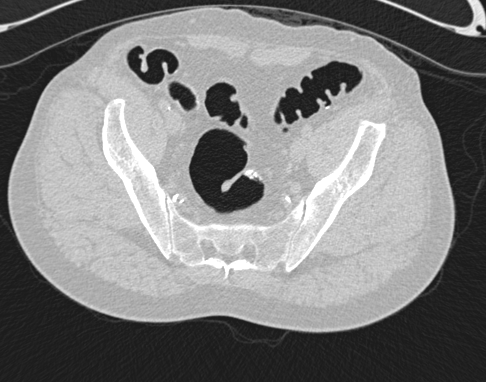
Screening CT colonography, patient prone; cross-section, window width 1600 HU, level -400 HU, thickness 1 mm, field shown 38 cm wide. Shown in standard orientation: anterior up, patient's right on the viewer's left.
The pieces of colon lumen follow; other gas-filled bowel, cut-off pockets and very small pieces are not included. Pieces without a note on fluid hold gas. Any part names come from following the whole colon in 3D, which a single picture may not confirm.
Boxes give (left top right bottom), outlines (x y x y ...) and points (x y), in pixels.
The slice lies about 9 cm below the top of the iliac crests. Colon lumen: 3 pieces.
1. Upper rectum or lowest sigmoid colon, near the midline: outline (215 129 229 132 242 141 246 154 243 167 221 183 220 191 227 192 242 175 262 184 262 195 249 205 217 210 205 202 193 184 190 164 195 149 202 136); 3.8 cm wide; gas-filled; some tagged residue lies along the wall.
2. Sigmoid colon, near the midline: outline (218 83 227 84 235 91 231 93 228 98 231 102 237 103 240 113 230 125 226 120 222 120 223 116 221 114 210 115 205 103 207 91); 1.9 cm wide.
3. Sigmoid colon, on the patient's left: outline (331 62 356 67 361 75 360 79 348 91 347 83 344 81 339 83 336 94 325 88 324 93 329 104 326 105 326 100 317 97 315 101 318 108 308 116 304 117 301 110 296 108 294 112 297 118 290 123 279 110 280 121 276 121 275 114 281 99 286 97 286 91 293 88 301 94 303 92 301 82 304 77 311 80 314 70); 1.8 cm wide.
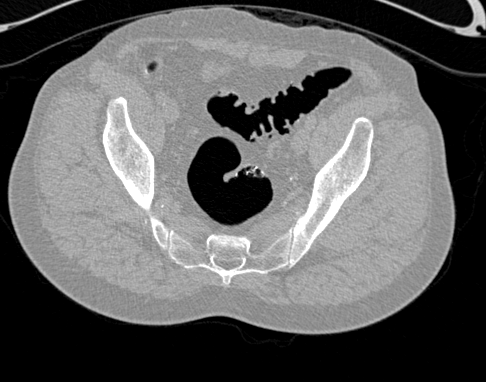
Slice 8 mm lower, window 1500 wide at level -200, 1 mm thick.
2 separate pieces of colon lumen.
1. Upper rectum or lowest sigmoid colon, near the midline: outline (217 137 232 143 240 159 234 168 223 173 223 182 237 178 243 169 246 176 266 178 270 183 271 199 267 204 237 223 220 222 210 216 194 198 188 182 190 166 200 147); 3.3 cm wide.
2. Sigmoid colon, on the patient's left: outline (333 68 349 70 350 74 337 86 329 87 326 95 309 111 299 112 292 123 284 118 281 126 288 132 280 133 275 127 274 116 268 113 266 118 270 130 266 131 264 124 259 122 261 133 259 135 254 129 248 140 218 122 208 110 212 98 231 94 237 97 232 105 236 108 244 103 243 112 251 115 266 98 274 104 279 92 286 96 289 87 302 92 302 82 307 76 314 77 319 71); 1.8 cm wide.
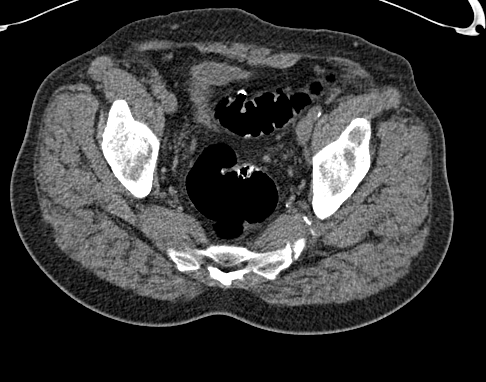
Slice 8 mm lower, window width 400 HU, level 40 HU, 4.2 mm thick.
3 separate pieces of colon lumen.
1. Rectum near the sigmoid colon, near the midline: outline (217 147 229 149 234 159 231 165 219 168 221 177 233 173 239 182 252 176 256 180 270 179 272 182 276 194 274 206 259 220 251 213 247 214 248 218 244 215 213 218 202 212 191 198 187 187 191 171 206 151); 3.2 cm wide; gas-filled; some tagged residue lies along the wall.
2. Sigmoid colon, near the midline: outline (240 94 244 96 238 109 238 113 241 115 248 111 246 106 248 103 255 109 257 108 258 103 255 99 265 94 270 94 271 101 275 104 283 95 289 106 289 115 278 126 274 120 271 120 272 129 268 132 261 128 257 134 250 132 242 134 223 124 220 115 217 114 221 108 225 110 232 105); 1.7 cm wide.
3. Rectum, near the midline: (219 225 240 235); 0.7 cm wide.